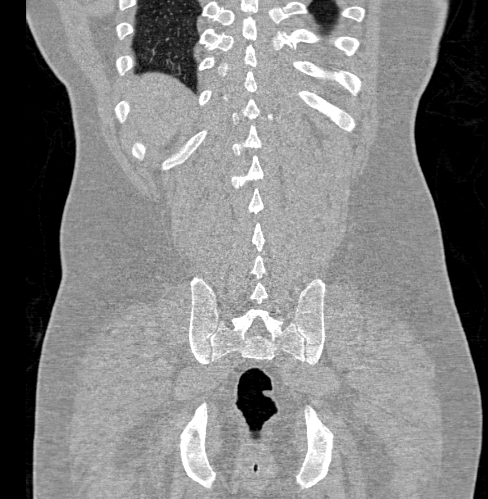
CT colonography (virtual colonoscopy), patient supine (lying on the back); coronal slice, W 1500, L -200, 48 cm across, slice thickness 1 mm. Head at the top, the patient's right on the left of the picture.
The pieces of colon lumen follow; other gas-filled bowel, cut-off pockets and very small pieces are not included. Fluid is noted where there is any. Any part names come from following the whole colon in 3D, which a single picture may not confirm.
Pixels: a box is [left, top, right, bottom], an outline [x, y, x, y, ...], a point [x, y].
One piece of colon lumen.
1. Rectum, near the midline: outline [251, 369, 261, 371, 269, 379, 271, 388, 263, 389, 261, 393, 264, 397, 270, 398, 276, 410, 262, 422, 259, 429, 255, 430, 250, 429, 250, 425, 236, 403, 239, 397, 238, 385, 240, 378, 242, 374]; 2.8 cm wide.